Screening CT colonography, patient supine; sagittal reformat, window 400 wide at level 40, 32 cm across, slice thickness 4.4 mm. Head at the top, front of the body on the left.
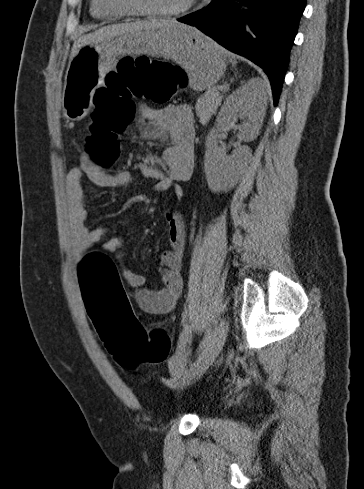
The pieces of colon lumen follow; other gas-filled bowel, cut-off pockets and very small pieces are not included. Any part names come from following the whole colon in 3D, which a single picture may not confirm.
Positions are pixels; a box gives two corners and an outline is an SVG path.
The plane lies 5 cm left of the midline. Colon lumen: 3 pieces.
Sigmoid colon at outline M94 253L106 257L113 265L132 315L144 332L145 343H152L154 332L166 336L169 346L163 359L123 365L108 350L87 310L79 277L82 262Z: 3.6 cm wide, no fluid. Transverse colon near the splenic flexure at outline M143 56L149 66L155 61L169 66L174 91L165 100L158 101L154 98L156 91L153 88L150 95L145 96L140 82V94L137 95L124 84L129 95L117 93L116 96L132 102V118L119 131L106 129L115 136L106 139L115 141L117 150L115 157L103 162L91 151L89 143L94 135L96 94L109 88L107 78L110 74L119 75L118 65L123 59L130 58L136 69V59Z: 2.8 cm wide, gas-filled, no fluid. Transverse colon near the splenic flexure at x1=176 y1=68 x2=185 y2=85: 0.7 cm wide, filled with gas.